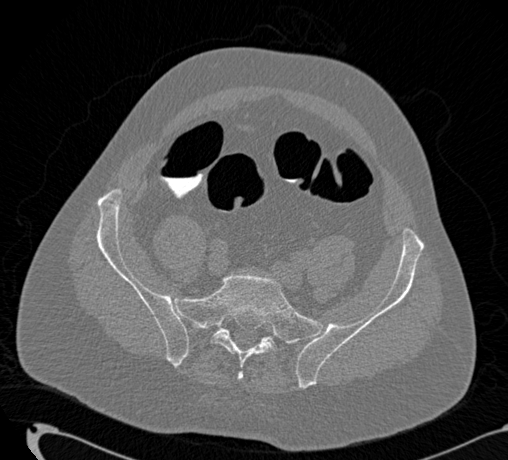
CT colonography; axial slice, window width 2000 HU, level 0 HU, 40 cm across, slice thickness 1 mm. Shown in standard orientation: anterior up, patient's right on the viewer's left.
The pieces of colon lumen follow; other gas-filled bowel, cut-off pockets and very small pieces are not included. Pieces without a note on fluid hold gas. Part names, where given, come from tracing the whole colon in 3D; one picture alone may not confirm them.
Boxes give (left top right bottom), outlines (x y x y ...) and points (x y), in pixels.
Patient supine: fluid settles along the posterior wall.
Level: about 5 cm below the top of the iliac crests. 4 separate pieces of colon lumen.
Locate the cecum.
On the patient's right, outline (208 122 215 122 222 130 220 149 208 165 195 172 196 175 200 174 196 186 179 198 162 178 162 169 168 162 167 155 180 136), 3.0 cm wide, fluid fills about 20%, contrast-tagged, about 1100 HU, up to 20 mm deep, fluid at (162 174 200 198).
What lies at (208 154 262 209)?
Sigmoid colon, 3.3 cm wide.
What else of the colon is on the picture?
Sigmoid colon, on the patient's left, (274 132 320 189), 3.2 cm wide, gas-filled; some tagged residue lies along the wall.
Sigmoid colon, on the patient's left, outline (347 150 351 150 363 162 371 175 372 180 367 192 350 201 335 201 318 193 314 194 311 191 311 185 317 177 324 159 329 163 334 182 340 189 342 187 342 172 338 168 337 159), 2.2 cm wide.